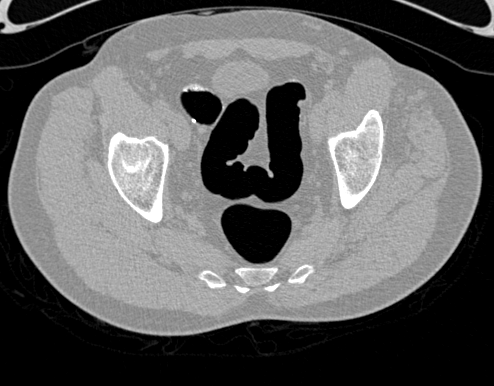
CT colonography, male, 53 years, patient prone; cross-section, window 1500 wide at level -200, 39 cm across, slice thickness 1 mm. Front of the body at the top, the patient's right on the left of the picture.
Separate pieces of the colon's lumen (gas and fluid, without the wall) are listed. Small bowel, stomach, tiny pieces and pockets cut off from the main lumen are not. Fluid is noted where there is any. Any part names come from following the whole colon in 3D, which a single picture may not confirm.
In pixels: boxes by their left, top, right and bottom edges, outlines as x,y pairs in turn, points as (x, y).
The slice lies about 12 cm below the iliac crests. Colon lumen: 3 pieces.
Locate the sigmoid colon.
Across the midline, outline (286,83,298,83,304,90,304,98,296,102,302,165,297,188,276,201,265,201,254,193,229,198,209,190,201,172,204,150,227,107,239,99,256,108,257,128,244,151,225,164,239,162,244,172,257,166,269,178,274,177,269,166,267,95,274,87), 2.8 cm wide.
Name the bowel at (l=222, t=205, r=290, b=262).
Rectum, 4.0 cm wide.
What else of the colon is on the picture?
Cecum, on the patient's right, (l=181, t=91, r=221, b=123), 2.3 cm wide, gas-filled; some tagged residue lies along the wall.